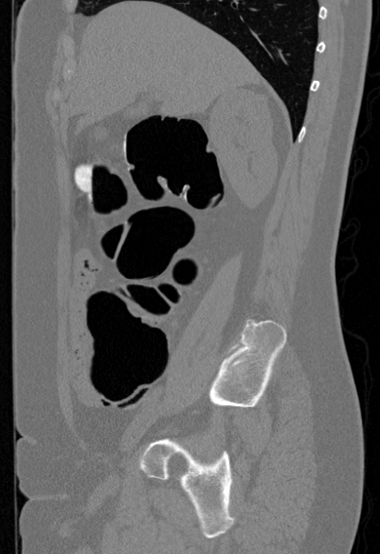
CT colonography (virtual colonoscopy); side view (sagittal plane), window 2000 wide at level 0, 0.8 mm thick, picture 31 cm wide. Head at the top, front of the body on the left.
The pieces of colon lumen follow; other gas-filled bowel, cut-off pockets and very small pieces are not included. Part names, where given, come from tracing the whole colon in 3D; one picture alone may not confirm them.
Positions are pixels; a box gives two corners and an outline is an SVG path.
The fluid lies against the anterior wall of the bowel, so the patient is prone (lying on the front).
The plane lies 6 cm right of the midline. Colon lumen: 8 pieces.
1. Transverse colon: x1=75 y1=165 x2=126 y2=213; 2.8 cm wide; fluid fills about 25%, tagged (720 HU), up to 16 mm deep, fluid at x1=75 y1=165 x2=93 y2=198.
2. Cecum: x1=87 y1=292 x2=167 y2=400; 5.4 cm wide; gas only.
3. Transverse colon: outline M119 225H122V230L113 256L111 257L106 254L102 245V239L108 231Z; 1.3 cm wide; no fluid.
4. Transverse colon: x1=117 y1=207 x2=193 y2=278; 4.2 cm wide; gas-filled, no fluid.
5. Transverse colon running into the hepatic flexure: x1=127 y1=116 x2=222 y2=208; 4.7 cm wide; gas-filled; some tagged residue lies along the wall.
6. Cecum-ascending junction: outline M130 285L152 288L164 300L169 306V308L164 313H155L148 310L136 301L132 296L128 290V286Z; 1.6 cm wide; filled with gas.
7. Cecum-ascending junction: x1=159 y1=284 x2=178 y2=301; 0.9 cm wide; filled with gas.
8. Ascending colon: x1=173 y1=259 x2=195 y2=284; 1.8 cm wide; gas only.